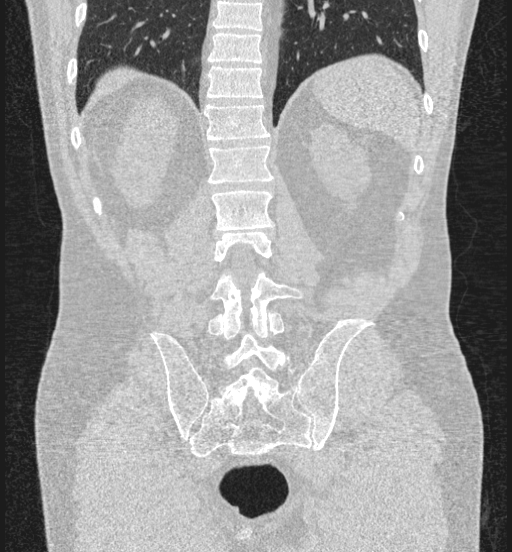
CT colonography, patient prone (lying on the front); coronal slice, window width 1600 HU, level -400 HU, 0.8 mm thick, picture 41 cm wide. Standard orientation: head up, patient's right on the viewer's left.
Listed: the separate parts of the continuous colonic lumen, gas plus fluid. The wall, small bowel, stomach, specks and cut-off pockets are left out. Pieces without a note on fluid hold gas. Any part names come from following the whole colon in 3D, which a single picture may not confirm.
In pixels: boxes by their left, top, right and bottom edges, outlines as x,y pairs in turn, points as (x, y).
Colon lumen: one piece.
Rectum, near the midline, at (l=220, t=465, r=287, b=517): 3.8 cm wide.